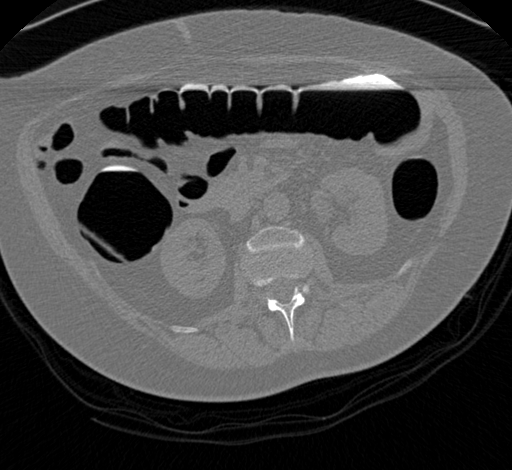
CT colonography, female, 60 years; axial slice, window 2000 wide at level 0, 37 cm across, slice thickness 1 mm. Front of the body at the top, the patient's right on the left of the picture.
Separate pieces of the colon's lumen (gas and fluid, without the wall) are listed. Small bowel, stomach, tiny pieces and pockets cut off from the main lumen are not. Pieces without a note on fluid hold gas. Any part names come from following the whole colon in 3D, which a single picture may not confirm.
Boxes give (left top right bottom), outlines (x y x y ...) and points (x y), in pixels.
Patient prone (lying on the front): fluid settles along the front wall.
Height: about 9 cm above the top of the iliac crests. Colon lumen: 4 pieces.
| Part | Side | Place | Width | Content |
| --- | --- | --- | --- | --- |
| loop of colon | on the patient's right | (78 166 171 260) | 5.3 cm | a little fluid, contrast-tagged, about 850 HU, up to 5 mm deep, fluid at (102 166 134 172) |
| loop of colon | on the patient's right | (88 238 120 261) | 0.4 cm | gas |
| loop of colon | across the midline | outline (374 73 403 87 419 112 414 128 387 142 371 130 353 139 264 129 216 137 186 129 179 144 159 136 150 147 131 132 108 127 100 116 107 108 122 108 128 124 130 105 147 97 153 114 154 101 165 91 176 93 182 111 181 88 187 84 255 88 259 116 262 90 288 86 294 114 299 88) | 4.2 cm | 15% of it is fluid, tagged (740 HU), up to 15 mm deep, fluid at (298 73 404 93), (181 84 258 93) and (264 85 293 93) |
| loop of colon | on the patient's left | (393 160 437 218) | 3.1 cm | gas |
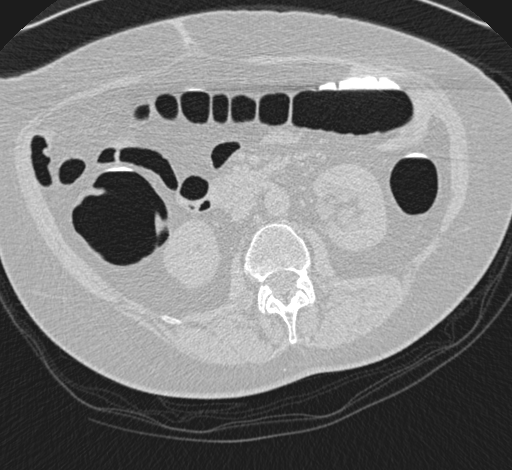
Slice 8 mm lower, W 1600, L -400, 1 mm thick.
The open lumen of the colon shows in 9 places.
| Part | Side | Place | Width | Content |
| --- | --- | --- | --- | --- |
| loop of colon | on the patient's right | (73 167 167 264) | 4.9 cm | under 5% fluid, contrast-tagged, about 720 HU, up to 4 mm deep, fluid at (115 167 129 171) |
| loop of colon | on the patient's right | (136 106 148 117) | 0.7 cm | gas |
| loop of colon | on the patient's right | (156 95 176 118) | 1.4 cm | gas |
| loop of colon | on the patient's right | (181 89 208 122) | 1.9 cm | gas |
| loop of colon | on the patient's right | (213 95 227 121) | 1.1 cm | gas |
| loop of colon | on the patient's right | (232 96 255 121) | 1.6 cm | gas |
| loop of colon | near the midline | (259 94 288 124) | 2.0 cm | gas |
| loop of colon | on the patient's left | (293 76 411 134) | 4.0 cm | fluid fills about 15%, tagged bright, near 750 HU, up to 12 mm deep, fluid at (318 76 401 91) |
| loop of colon | on the patient's left | (390 158 436 213) | 3.3 cm | gas-filled; some tagged residue lies along the wall |
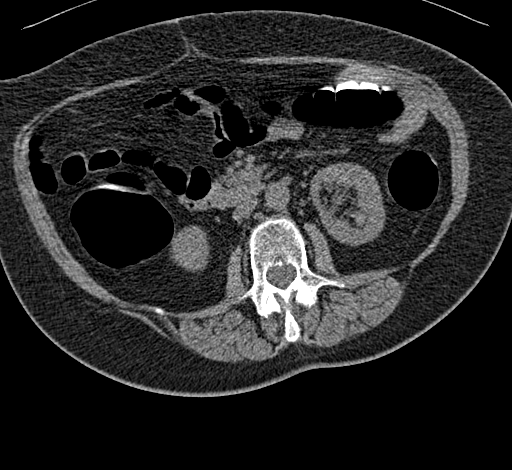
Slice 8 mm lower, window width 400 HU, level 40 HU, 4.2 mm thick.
The open lumen of the colon shows in 4 places.
| Part | Side | Place | Width | Content |
| --- | --- | --- | --- | --- |
| loop of colon | on the patient's right | (72 191 172 266) | 5.0 cm | gas-filled; some tagged residue lies along the wall |
| loop of colon | on the patient's right | (115 175 136 184) | 0.4 cm | gas |
| loop of colon | on the patient's left | (296 82 396 125) | 3.0 cm | 15% of it is fluid, tagged (660 HU), up to 9 mm deep, fluid at (323 82 388 93) |
| loop of colon | on the patient's left | (389 153 436 208) | 3.4 cm | gas |